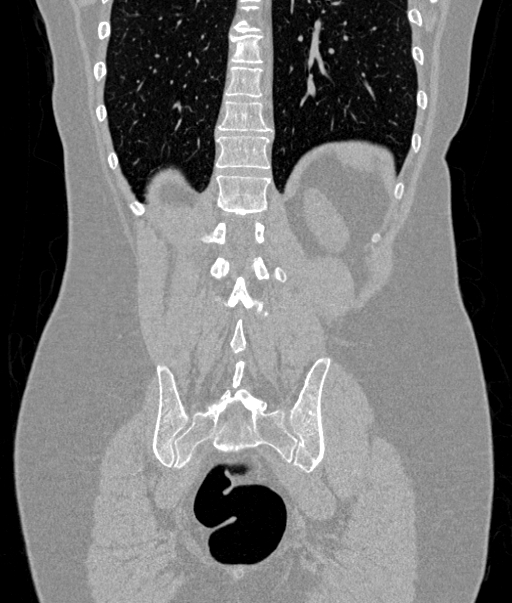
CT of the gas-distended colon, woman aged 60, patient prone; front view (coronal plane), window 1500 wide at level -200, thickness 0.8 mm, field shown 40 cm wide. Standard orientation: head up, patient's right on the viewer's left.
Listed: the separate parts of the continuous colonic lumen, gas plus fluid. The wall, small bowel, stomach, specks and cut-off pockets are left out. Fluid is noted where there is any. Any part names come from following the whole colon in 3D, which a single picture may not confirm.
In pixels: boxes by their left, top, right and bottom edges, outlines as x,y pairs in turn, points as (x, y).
One piece of colon lumen.
Rectum, near the midline, at (l=194, t=465, r=285, b=563): 3.9 cm wide.